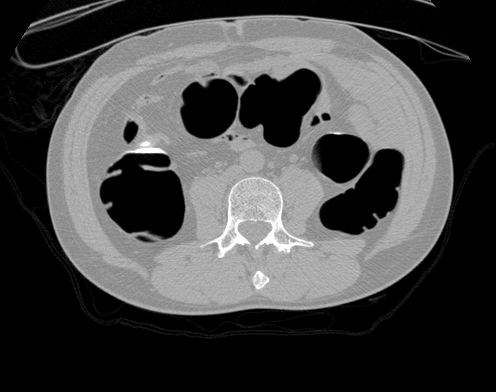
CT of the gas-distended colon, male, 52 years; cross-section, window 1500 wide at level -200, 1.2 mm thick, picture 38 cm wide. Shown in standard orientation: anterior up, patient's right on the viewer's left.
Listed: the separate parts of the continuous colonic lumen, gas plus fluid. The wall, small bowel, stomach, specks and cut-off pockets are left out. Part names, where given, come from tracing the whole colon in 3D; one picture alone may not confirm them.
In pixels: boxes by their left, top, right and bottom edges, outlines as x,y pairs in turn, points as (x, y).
The fluid lies against the anterior wall of the bowel, so the patient is prone.
The slice lies about 5 cm above the top of the iliac crests. Colon lumen: 5 pieces.
1. Ascending colon, on the patient's right: (l=100, t=142, r=184, b=237); 4.5 cm wide; fluid fills about 5%, tagged (860 HU), up to 10 mm deep, fluid at (l=129, t=142, r=164, b=154).
2. Sigmoid colon, on the patient's right: (l=181, t=79, r=237, b=137); 3.7 cm wide; gas-filled, no fluid.
3. Sigmoid colon, near the midline: (l=240, t=69, r=319, b=146); 3.7 cm wide; filled with gas.
4. Sigmoid colon, on the patient's left: (l=316, t=134, r=368, b=182); 3.4 cm wide; gas only.
5. Descending colon, on the patient's left: outline (385,149,397,151,402,157,399,183,394,187,397,193,394,206,382,217,373,212,375,224,369,228,363,225,359,233,325,226,320,217,322,206,354,189,372,165,377,152); 3.0 cm wide; no fluid.